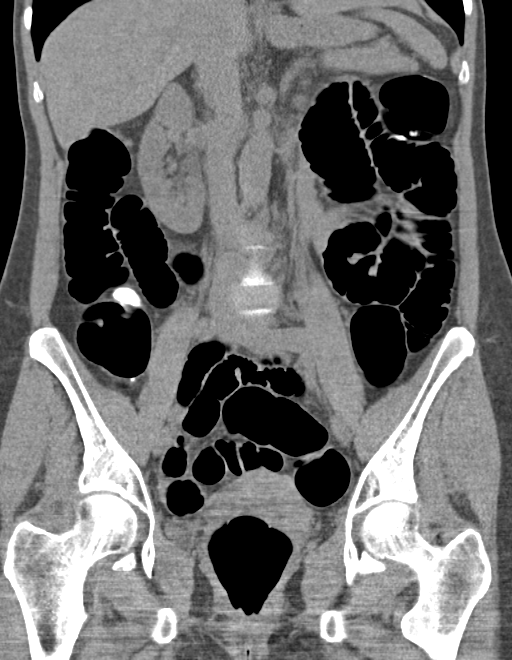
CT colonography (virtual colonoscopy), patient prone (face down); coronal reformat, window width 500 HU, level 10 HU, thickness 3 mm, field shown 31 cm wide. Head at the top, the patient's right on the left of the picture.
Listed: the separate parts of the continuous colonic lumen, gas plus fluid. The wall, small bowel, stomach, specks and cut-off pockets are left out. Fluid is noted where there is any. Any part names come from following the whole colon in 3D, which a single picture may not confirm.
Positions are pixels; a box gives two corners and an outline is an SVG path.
The open lumen of the colon shows in 8 places.
| Part | Side | Place | Width | Content |
| --- | --- | --- | --- | --- |
| transverse colon running into the right colic (hepatic) flexure | on the patient's right | x1=65 y1=132 x2=129 y2=301 | 2.9 cm | gas |
| cecum-ascending junction | on the patient's right | x1=79 y1=303 x2=149 y2=376 | 3.1 cm | gas |
| ascending colon near the cecum | on the patient's right | x1=114 y1=287 x2=138 y2=305 | 0.8 cm | filled with fluid, contrast-tagged, about 1360 HU |
| rectum | near the midline | x1=210 y1=518 x2=290 y2=612 | 4.1 cm | gas |
| sigmoid colon | near the midline | outline M243 389H258L273 399L293 403L323 428L325 441L319 447L310 446L303 453L291 454L270 441L258 442L239 430H232L224 415L225 405Z | 2.8 cm | gas |
| sigmoid colon | on the patient's left | x1=296 y1=451 x2=348 y2=503 | 2.4 cm | gas |
| junction of the sigmoid and descending colon | on the patient's left | x1=352 y1=307 x2=405 y2=382 | 3.0 cm | gas |
| left colic (splenic) flexure | on the patient's left | x1=381 y1=77 x2=447 y2=129 | 2.9 cm | gas |